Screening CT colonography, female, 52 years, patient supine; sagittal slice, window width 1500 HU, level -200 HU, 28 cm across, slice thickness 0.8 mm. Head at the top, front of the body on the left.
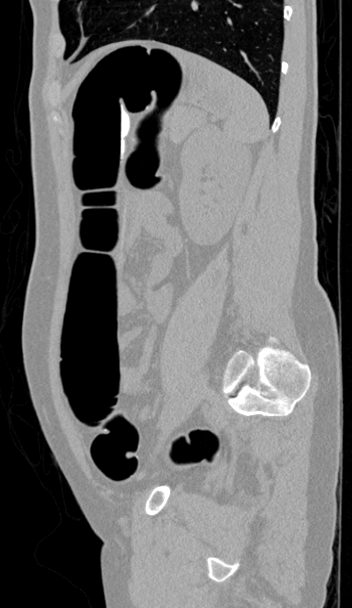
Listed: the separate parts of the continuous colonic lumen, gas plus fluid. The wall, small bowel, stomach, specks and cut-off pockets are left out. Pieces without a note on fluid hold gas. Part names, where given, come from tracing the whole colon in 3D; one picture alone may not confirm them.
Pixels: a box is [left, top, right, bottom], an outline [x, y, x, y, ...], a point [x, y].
The plane lies 6 cm left of the midline. Colon lumen: 6 pieces.
1. Transverse colon: [60, 253, 119, 425]; 4.5 cm wide.
2. Stretch from the descending colon to the transverse colon: [72, 46, 181, 189]; 4.1 cm wide; under 5% fluid, contrast-tagged, about 910 HU, up to 8 mm deep, fluid at [120, 108, 129, 155].
3. Transverse colon: [80, 209, 117, 251]; 2.9 cm wide.
4. Transverse colon: [82, 191, 114, 205]; 1.2 cm wide.
5. Sigmoid colon: [91, 417, 138, 480]; 2.6 cm wide.
6. Sigmoid colon: [170, 430, 217, 463]; 2.1 cm wide.